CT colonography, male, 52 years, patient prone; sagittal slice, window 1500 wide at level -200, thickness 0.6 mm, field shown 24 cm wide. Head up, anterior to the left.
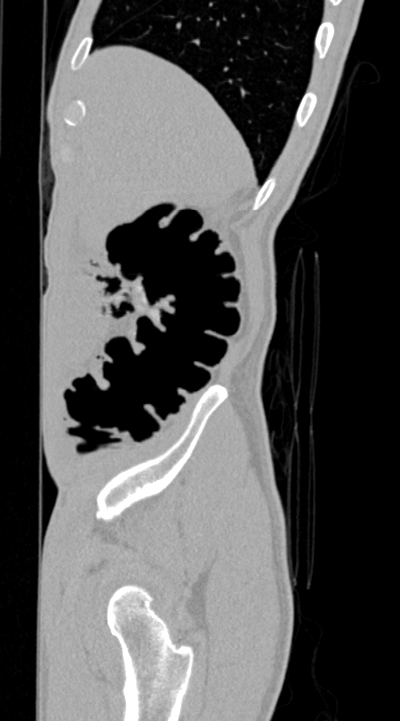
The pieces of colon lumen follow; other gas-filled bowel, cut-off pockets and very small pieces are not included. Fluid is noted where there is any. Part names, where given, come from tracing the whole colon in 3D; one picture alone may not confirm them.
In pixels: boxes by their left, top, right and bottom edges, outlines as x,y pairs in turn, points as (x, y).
The plane lies 9 cm right of the midline. One piece of colon lumen.
1. Stretch from the ascending colon to the cecum: outline (159,205,172,206,157,220,159,228,168,227,181,210,194,210,202,223,188,240,193,243,205,231,217,235,214,255,228,253,234,263,233,270,219,274,239,284,236,299,222,304,236,310,238,325,232,334,203,330,224,340,225,351,212,365,192,361,209,378,196,390,176,387,184,400,177,411,163,419,153,404,142,404,158,425,150,436,138,441,127,429,96,424,93,429,119,440,80,451,86,439,69,432,65,392,75,392,73,382,87,374,98,389,108,390,103,368,113,359,106,344,125,338,138,356,146,348,137,341,138,319,146,317,165,332,161,313,176,312,174,294,150,303,143,276,125,277,121,263,109,260,106,245,113,229); 3.7 cm wide; almost all gas.